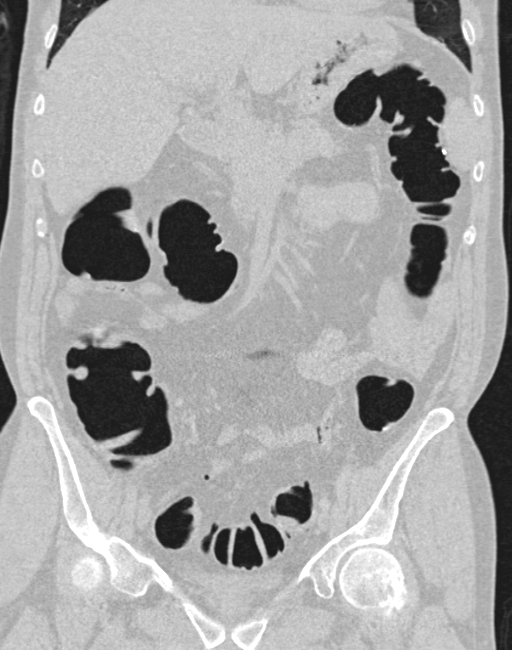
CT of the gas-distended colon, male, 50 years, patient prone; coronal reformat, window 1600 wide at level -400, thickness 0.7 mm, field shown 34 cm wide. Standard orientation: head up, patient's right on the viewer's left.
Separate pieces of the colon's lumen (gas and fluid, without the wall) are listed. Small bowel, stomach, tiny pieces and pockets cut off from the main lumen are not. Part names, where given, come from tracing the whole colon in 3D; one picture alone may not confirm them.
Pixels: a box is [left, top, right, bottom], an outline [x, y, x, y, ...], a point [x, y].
Colon lumen: 14 pieces.
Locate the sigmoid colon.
On the patient's right, [156, 497, 192, 548], 2.2 cm wide, gas-filled, no fluid; on the patient's right, [203, 525, 216, 551], 0.4 cm wide, no fluid; on the patient's right, [215, 529, 229, 563], 0.8 cm wide, filled with gas; near the midline, [233, 527, 261, 569], 1.6 cm wide, gas only; near the midline, outline [253, 514, 257, 516, 262, 524, 267, 524, 274, 527, 279, 533, 283, 547, 281, 551, 278, 548, 275, 554, 271, 557, 267, 552, 264, 539, 260, 531, 251, 518], 1.1 cm wide, no fluid; near the midline, outline [306, 482, 310, 493, 309, 517, 301, 523, 297, 518, 292, 517, 291, 515, 276, 512, 276, 502, 279, 494, 288, 493, 294, 494, 295, 496, 296, 493, 294, 492, 293, 487, 298, 486, 303, 488], 1.5 cm wide, no fluid.
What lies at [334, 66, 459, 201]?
Descending colon running into the left colic (splenic) flexure, 2.9 cm wide, filled with gas.
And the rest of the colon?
Transverse colon running into the right colic (hepatic) flexure, on the patient's right, [62, 188, 149, 280], 4.0 cm wide, filled with gas.
Cecum-ascending junction, on the patient's right, [67, 343, 170, 455], 4.3 cm wide, gas only.
Cecum-ascending junction, on the patient's right, [112, 460, 130, 467], 0.5 cm wide, gas-filled, no fluid.
Transverse colon, on the patient's right, [159, 200, 236, 302], 3.5 cm wide, gas-filled, no fluid.
Sigmoid-descending junction, on the patient's left, [357, 377, 412, 430], 2.6 cm wide, no fluid.
Descending colon, on the patient's left, [406, 225, 445, 295], 2.0 cm wide, gas-filled, no fluid.
Descending colon, on the patient's left, [419, 204, 448, 214], 0.8 cm wide, gas only.